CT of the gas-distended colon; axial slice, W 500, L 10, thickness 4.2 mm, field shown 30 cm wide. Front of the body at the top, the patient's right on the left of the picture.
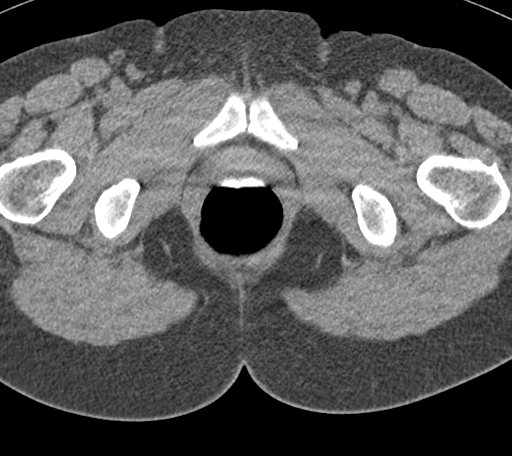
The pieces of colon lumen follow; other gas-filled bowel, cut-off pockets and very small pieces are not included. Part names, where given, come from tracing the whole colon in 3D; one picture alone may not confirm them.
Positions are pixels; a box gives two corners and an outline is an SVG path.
Position: prone (face down), as the fluid layers on the anterior side.
Height: about 17 cm below the top of the iliac crests. The open lumen of the colon shows in one place.
1. Rectum, near the midline: x1=203 y1=178 x2=280 y2=249; 4.0 cm wide; 15% of it is fluid, tagged bright, near 310 HU, up to 8 mm deep, fluid at x1=213 y1=178 x2=269 y2=190.